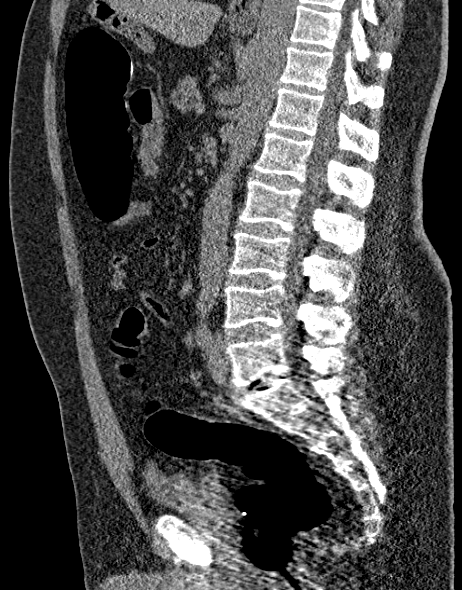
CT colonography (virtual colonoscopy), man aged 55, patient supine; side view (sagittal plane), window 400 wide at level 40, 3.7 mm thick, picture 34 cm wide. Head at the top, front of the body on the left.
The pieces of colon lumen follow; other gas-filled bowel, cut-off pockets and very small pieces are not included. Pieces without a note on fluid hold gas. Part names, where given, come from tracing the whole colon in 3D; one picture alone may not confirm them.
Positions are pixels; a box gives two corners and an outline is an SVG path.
The plane lies in the midline. Colon lumen: 4 pieces.
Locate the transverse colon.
x1=66 y1=30 x2=130 y2=219, 4.5 cm wide.
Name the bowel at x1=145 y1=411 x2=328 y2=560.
Rectum near the sigmoid colon, 4.3 cm wide, gas, with bright residue at its wall.
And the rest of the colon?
Sigmoid colon, outline M131 308H134L140 314L142 320L141 329L131 335V338L137 342L135 344L126 343L113 338L114 330L119 331L121 329V323L124 314Z, 1.5 cm wide.
Rectum, outline M248 535L251 536L253 539L254 538L253 539L256 541V543L254 544L255 546L259 544L257 546L265 553L264 559L269 563L271 562L270 565L273 567L267 569L266 567L258 563L257 564V562L252 558L251 553L247 551L248 547L246 540L250 537L247 536Z, 0.9 cm wide.